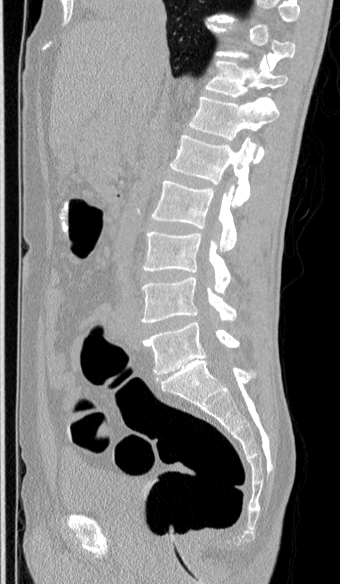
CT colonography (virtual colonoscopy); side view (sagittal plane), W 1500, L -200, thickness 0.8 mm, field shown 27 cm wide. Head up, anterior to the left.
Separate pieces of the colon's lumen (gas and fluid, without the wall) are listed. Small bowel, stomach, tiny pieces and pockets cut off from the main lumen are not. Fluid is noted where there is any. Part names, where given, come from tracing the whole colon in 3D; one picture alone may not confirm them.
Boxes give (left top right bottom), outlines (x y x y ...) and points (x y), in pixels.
The fluid lies against the anterior wall of the bowel, so the patient is prone.
The plane lies in the midline. Colon lumen: 6 pieces.
1. Transverse colon: (60 200 101 257); 3.0 cm wide; fluid fills about 15%, contrast-tagged, about 410 HU, up to 8 mm deep, fluid at (60 204 69 238).
2. Sigmoid colon: outline (94 413 100 413 103 415 101 422 96 428 94 439 108 440 107 446 99 452 75 443 71 436 69 438 66 428 67 424 71 425); 1.9 cm wide; about 5% fluid, tagged bright, near 320 HU, up to 5 mm deep, fluid at (66 425 71 436).
3. Sigmoid colon: (75 401 92 410); 0.6 cm wide.
4. Sigmoid colon: outline (97 327 102 330 102 337 110 344 121 348 128 358 121 372 130 369 131 373 112 387 110 385 120 376 120 372 107 377 100 384 95 384 86 377 81 366 84 341); 3.0 cm wide.
5. Rectum near the sigmoid colon: outline (134 378 139 378 156 400 205 421 231 445 244 473 243 483 233 486 242 493 234 523 223 528 189 528 183 533 176 532 170 524 161 535 152 531 146 507 159 476 168 471 191 476 197 473 179 460 163 461 158 439 151 439 125 423 115 394); 4.3 cm wide.
6. Sigmoid colon: (115 434 153 474); 2.8 cm wide.